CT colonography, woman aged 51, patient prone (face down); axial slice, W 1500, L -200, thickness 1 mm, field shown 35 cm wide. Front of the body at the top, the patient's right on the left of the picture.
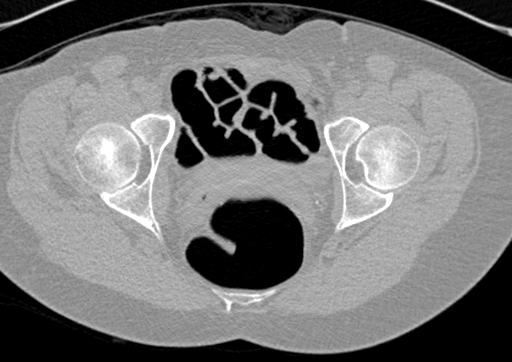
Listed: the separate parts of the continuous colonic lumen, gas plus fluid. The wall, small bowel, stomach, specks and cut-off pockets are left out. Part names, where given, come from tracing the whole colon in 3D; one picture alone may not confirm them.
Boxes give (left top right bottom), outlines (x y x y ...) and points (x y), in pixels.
The slice lies about 15 cm below the iliac crests. The open lumen of the colon shows in one place.
1. Rectum near the sigmoid colon, across the midline: (186 200 302 289); 4.5 cm wide; almost all gas.
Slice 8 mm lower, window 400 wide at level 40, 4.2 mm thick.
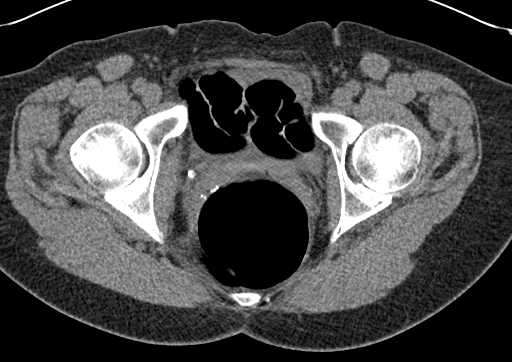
The open lumen of the colon shows in one place.
1. Rectum, near the midline: (200 185 306 287); 6.1 cm wide; no fluid.
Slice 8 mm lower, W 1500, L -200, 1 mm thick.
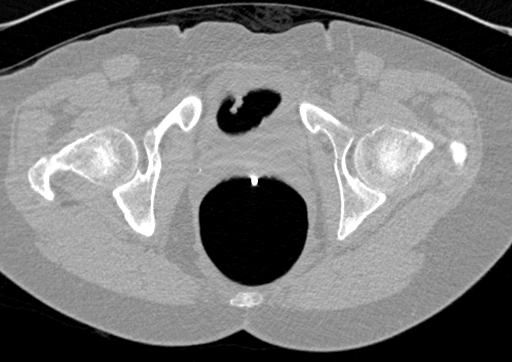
One piece of colon lumen.
1. Rectum, across the midline: (199 178 307 284); 6.5 cm wide; gas, with bright residue at its wall.